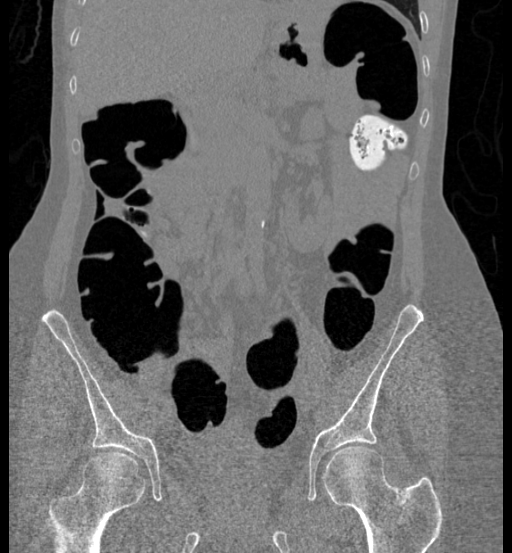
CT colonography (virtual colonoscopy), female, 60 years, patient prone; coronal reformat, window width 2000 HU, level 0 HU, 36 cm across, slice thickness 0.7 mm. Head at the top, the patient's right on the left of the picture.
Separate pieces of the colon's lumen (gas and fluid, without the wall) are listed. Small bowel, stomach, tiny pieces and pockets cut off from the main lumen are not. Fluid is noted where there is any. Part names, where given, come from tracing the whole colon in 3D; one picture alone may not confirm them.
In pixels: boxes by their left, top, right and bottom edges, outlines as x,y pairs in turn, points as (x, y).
The open lumen of the colon shows in 11 places.
Ascending colon near the cecum, on the patient's right, at outline (107,217,129,225,150,249,151,256,142,264,155,263,161,272,160,278,146,282,149,290,159,288,153,304,157,308,161,304,168,280,177,283,182,303,175,331,176,352,169,354,155,347,143,359,126,365,136,368,131,372,122,369,109,355,93,334,95,320,86,319,82,311,81,297,90,294,88,286,79,290,82,259,109,261,115,254,113,250,84,253,93,225): 4.6 cm wide. Right colic (hepatic) flexure running into the ascending colon, on the patient's right, at outline (150,100,168,101,173,115,179,116,185,129,183,148,172,158,162,158,160,165,150,166,135,157,135,150,146,142,128,140,123,148,125,157,140,180,122,196,108,195,90,172,92,167,105,165,108,160,100,157,86,162,82,126,96,121,99,110,105,107): 2.9 cm wide. Ascending colon near the right colic (hepatic) flexure, on the patient's right, at (l=126, t=190, r=149, b=205): 1.0 cm wide. Ascending colon, on the patient's right, at (l=131, t=212, r=146, b=224): 0.7 cm wide. Cecum, on the patient's right, at (l=172, t=361, r=226, b=430): 3.1 cm wide. Sigmoid colon, near the midline, at (l=247, t=320, r=297, b=388): 3.2 cm wide. Sigmoid colon, near the midline, at outline (287,397,292,398,295,408,294,426,281,443,273,446,263,446,256,437,256,427,260,420,270,418,281,399): 2.0 cm wide. Splenic flexure running into the transverse colon, on the patient's left, at outline (354,2,378,7,403,28,401,40,409,44,416,68,416,103,405,118,390,117,380,111,378,100,360,96,356,77,358,68,365,64,359,62,365,56,363,50,343,65,331,63,325,55,326,28,334,11): 3.8 cm wide. Junction of the sigmoid and descending colon, on the patient's left, at (l=324, t=288, r=373, b=349): 3.3 cm wide. Transverse colon, on the patient's left, at outline (374,224,381,225,391,232,392,245,390,250,378,249,380,254,389,255,388,268,382,287,375,294,370,294,352,271,334,271,329,256,342,240,356,245,358,234): 2.4 cm wide. Descending colon, on the patient's left, at (l=349, t=115, r=408, b=170): 2.5 cm wide, filled with fluid, contrast-tagged, about 770 HU.